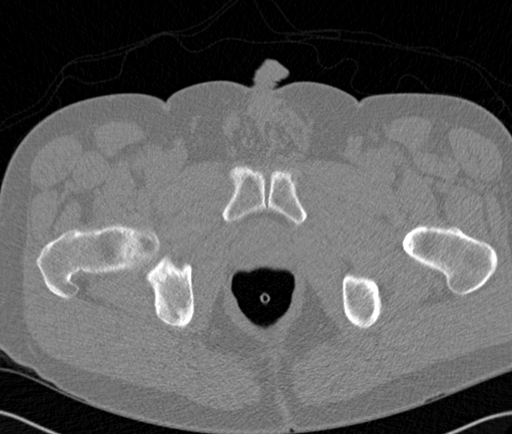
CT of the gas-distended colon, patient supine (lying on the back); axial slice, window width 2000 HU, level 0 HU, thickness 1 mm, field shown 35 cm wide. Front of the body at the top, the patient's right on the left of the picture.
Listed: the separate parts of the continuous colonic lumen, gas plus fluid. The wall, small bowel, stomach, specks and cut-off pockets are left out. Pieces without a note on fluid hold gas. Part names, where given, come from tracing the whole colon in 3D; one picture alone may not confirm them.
Positions are pixels; a box gives two corners and an outline is an SVG path.
The slice lies about 19 cm below the top of the iliac crests. One piece of colon lumen.
1. Rectum, near the midline: x1=232 y1=269 x2=293 y2=325; 3.5 cm wide.